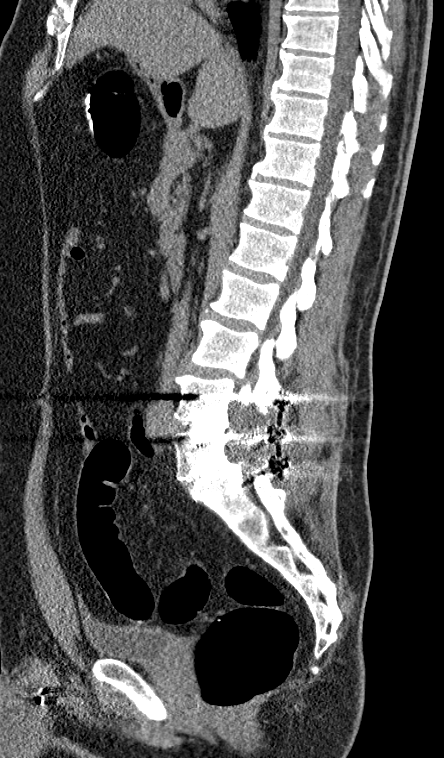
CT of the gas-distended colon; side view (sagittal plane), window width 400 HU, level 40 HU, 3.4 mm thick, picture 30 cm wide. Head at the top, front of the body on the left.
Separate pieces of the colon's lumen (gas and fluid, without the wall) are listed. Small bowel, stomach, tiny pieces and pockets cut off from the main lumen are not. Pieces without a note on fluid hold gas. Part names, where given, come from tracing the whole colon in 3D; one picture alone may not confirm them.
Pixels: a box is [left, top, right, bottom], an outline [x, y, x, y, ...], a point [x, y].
Patient prone: fluid settles along the front wall.
The plane lies 1 cm right of the midline. Colon lumen: 6 pieces.
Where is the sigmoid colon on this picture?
Outline [109, 440, 125, 447, 128, 463, 118, 480, 97, 480, 112, 490, 112, 498, 94, 507, 111, 510, 113, 517, 108, 524, 115, 528, 114, 540, 123, 546, 131, 570, 148, 591, 152, 605, 146, 617, 141, 618, 132, 617, 115, 605, 89, 562, 79, 531, 83, 470, 95, 447], 2.5 cm wide; [160, 570, 208, 621], 2.2 cm wide.
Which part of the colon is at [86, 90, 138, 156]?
Transverse colon, 3.2 cm wide, about 5% fluid, tagged bright, near 360 HU, up to 6 mm deep, fluid at [86, 94, 94, 130].
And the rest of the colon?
Transverse colon, [99, 74, 129, 91], 1.1 cm wide.
Rectum, [198, 609, 297, 705], 5.5 cm wide.
Rectum near the sigmoid colon, [227, 569, 280, 603], 2.0 cm wide.